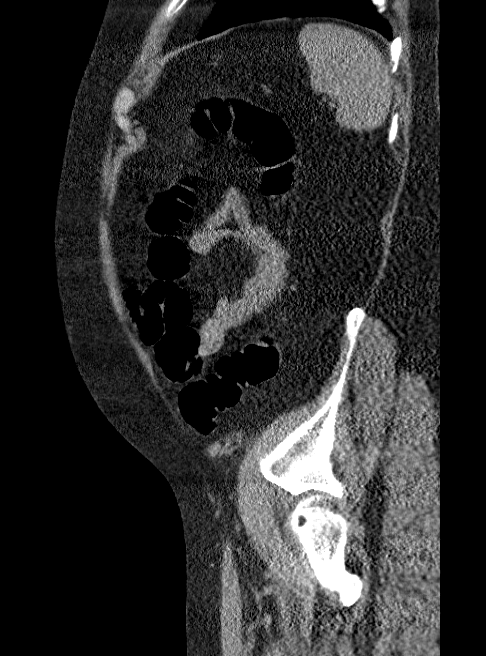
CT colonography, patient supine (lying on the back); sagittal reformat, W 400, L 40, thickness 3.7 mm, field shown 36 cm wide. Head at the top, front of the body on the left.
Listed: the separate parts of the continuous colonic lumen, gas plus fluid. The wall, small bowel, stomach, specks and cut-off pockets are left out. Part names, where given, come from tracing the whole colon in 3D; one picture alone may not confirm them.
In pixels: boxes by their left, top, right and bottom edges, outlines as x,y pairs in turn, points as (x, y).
The plane lies 12 cm left of the midline. 7 separate pieces of colon lumen.
1. Loop of colon: outline (161,197,170,197,173,201,185,205,189,211,186,216,187,217,184,219,177,214,173,214,172,216,178,224,168,230,163,231,159,231,154,228,150,222,152,210,156,207); 1.7 cm wide; no fluid.
2. Loop of colon: (l=174, t=188, r=191, b=201); 0.6 cm wide; gas-filled, no fluid.
3. Loop of colon: outline (249,346,275,351,276,368,272,375,256,382,250,382,245,377,242,383,236,379,233,383,239,390,237,399,231,405,225,404,220,408,217,402,213,403,211,410,215,414,210,415,210,429,203,430,189,422,181,409,181,392,195,383,209,385,211,376,223,381,225,377,218,370,219,364,236,354,245,355); 2.4 cm wide; filled with gas.
4. Loop of colon: (l=196, t=112, r=212, b=133); 0.8 cm wide; no fluid.
5. Loop of colon: (l=210, t=103, r=230, b=130); 1.2 cm wide; gas-filled, no fluid.
6. Loop of colon: outline (237,103,246,108,261,110,267,115,269,113,282,121,291,146,286,157,267,165,258,160,253,149,255,138,250,137,246,140,235,131,237,112,234,109); 2.6 cm wide; filled with gas.
7. Loop of colon: (l=263, t=165, r=290, b=193); 1.6 cm wide; gas-filled, no fluid.